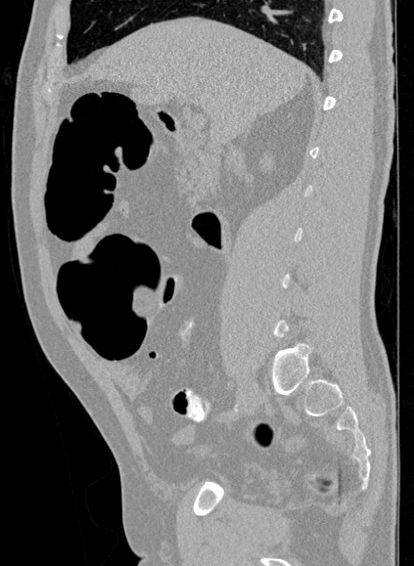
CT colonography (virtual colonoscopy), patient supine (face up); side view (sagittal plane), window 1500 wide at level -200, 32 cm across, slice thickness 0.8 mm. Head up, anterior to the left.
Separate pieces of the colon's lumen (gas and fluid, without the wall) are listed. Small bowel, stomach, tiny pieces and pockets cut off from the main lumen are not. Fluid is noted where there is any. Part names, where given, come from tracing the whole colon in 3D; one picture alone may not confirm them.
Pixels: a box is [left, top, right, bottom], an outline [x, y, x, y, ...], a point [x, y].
The plane lies 4 cm right of the midline. Colon lumen: 3 pieces.
1. Transverse colon running into the hepatic flexure: outline [103, 92, 121, 94, 134, 103, 137, 117, 151, 135, 148, 153, 139, 167, 130, 169, 124, 162, 123, 147, 117, 145, 113, 149, 117, 170, 107, 164, 102, 166, 115, 179, 113, 189, 102, 190, 112, 194, 111, 206, 77, 239, 63, 240, 49, 228, 45, 206, 56, 136, 64, 120, 74, 121, 71, 110, 80, 97, 94, 93, 100, 98]; 4.7 cm wide.
2. Cecum: outline [112, 234, 147, 246, 159, 264, 154, 288, 139, 284, 132, 290, 131, 310, 145, 320, 146, 329, 138, 348, 120, 359, 102, 356, 85, 340, 81, 322, 69, 318, 57, 292, 61, 266, 73, 261, 92, 263, 90, 255, 96, 246]; 5.1 cm wide.
3. Rectosigmoid region: [256, 425, 271, 445]; 1.2 cm wide.